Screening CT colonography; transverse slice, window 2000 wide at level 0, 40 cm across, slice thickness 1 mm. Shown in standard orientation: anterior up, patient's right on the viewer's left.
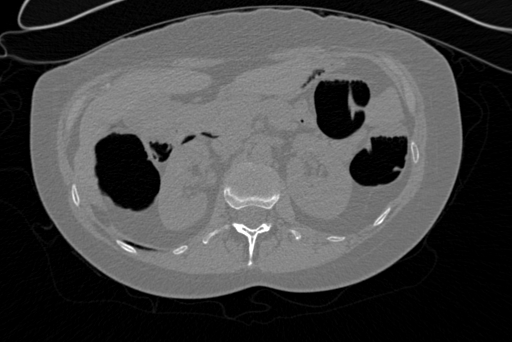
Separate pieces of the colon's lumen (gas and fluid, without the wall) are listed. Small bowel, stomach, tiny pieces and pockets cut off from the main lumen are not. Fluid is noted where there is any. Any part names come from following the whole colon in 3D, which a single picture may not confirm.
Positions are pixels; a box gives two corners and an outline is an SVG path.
The fluid lies against the front wall of the bowel, so the patient is prone (lying on the front).
Height: about 9 cm above the iliac crests. The open lumen of the colon shows in 3 places.
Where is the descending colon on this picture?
On the patient's left, x1=350 y1=124 x2=406 y2=185, 2.8 cm wide, fluid fills about 15%, untagged (10 HU), up to 12 mm deep, fluid at x1=373 y1=124 x2=405 y2=138.
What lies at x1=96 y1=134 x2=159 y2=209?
Right colic (hepatic) flexure, 4.1 cm wide.
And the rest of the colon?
Transverse colon, on the patient's left, x1=314 y1=74 x2=369 y2=138, 2.6 cm wide, almost all gas.
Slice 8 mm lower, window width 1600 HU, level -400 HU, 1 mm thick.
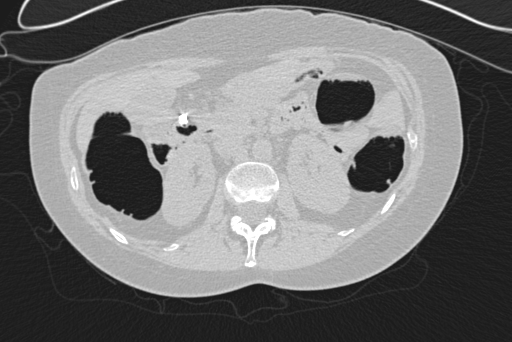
The open lumen of the colon shows in 3 places.
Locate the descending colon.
On the patient's left, x1=348 y1=130 x2=403 y2=191, 3.2 cm wide, fluid fills about 5%, not tagged, about 0 HU, up to 7 mm deep, fluid at x1=377 y1=130 x2=402 y2=138.
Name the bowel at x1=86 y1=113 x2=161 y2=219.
Right colic (hepatic) flexure, 4.6 cm wide.
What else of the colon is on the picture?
Transverse colon, on the patient's left, x1=316 y1=74 x2=373 y2=123, 3.6 cm wide, 10% of it is fluid, not tagged, about 0 HU, up to 7 mm deep, fluid at x1=324 y1=74 x2=364 y2=82.
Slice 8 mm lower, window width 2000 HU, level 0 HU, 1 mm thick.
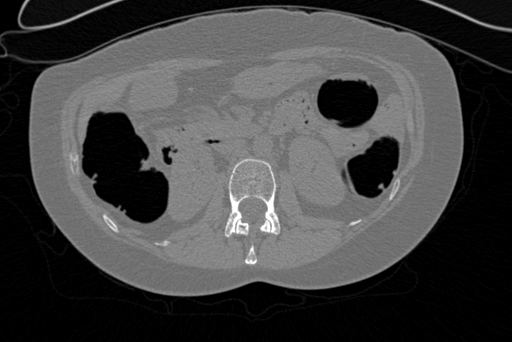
The open lumen of the colon shows in 3 places.
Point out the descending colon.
On the patient's left, x1=348 y1=138 x2=398 y2=196, 2.7 cm wide.
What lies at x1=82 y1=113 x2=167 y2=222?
Right colic (hepatic) flexure, 4.3 cm wide.
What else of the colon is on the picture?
Transverse colon, on the patient's left, x1=318 y1=73 x2=377 y2=126, 3.7 cm wide, fluid fills about 10%, not tagged, about 20 HU, up to 9 mm deep, fluid at x1=331 y1=73 x2=369 y2=83.